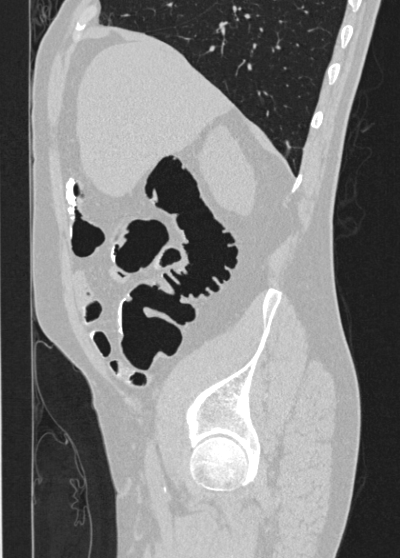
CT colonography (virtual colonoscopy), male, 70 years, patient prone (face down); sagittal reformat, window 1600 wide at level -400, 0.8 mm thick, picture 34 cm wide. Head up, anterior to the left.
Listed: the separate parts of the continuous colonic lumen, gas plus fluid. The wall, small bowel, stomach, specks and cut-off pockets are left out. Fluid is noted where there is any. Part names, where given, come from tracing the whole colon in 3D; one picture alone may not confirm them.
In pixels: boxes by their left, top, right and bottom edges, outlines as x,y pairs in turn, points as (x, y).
The plane lies 9 cm right of the midline. 4 separate pieces of colon lumen.
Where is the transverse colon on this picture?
(l=66, t=180, r=78, b=205), 1.0 cm wide, about 80% fluid, contrast-tagged, about 1140 HU, up to 8 mm deep, fluid at (l=66, t=180, r=75, b=204); outline (69,208,76,209,80,214,79,217,81,220,100,229,103,234,104,238,102,242,87,255,80,256,76,254,72,248,72,239,69,238,68,235,69,228,74,225,75,221,71,218,72,214,69,212), 2.3 cm wide, fluid fills about 5%, contrast-tagged, about 1020 HU, up to 7 mm deep, fluid at (l=68, t=208, r=75, b=213); (l=115, t=220, r=167, b=271), 3.0 cm wide, gas, with bright residue at its wall.
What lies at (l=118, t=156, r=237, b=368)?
Stretch from the hepatic flexure to the cecum, 3.4 cm wide, a little fluid, tagged bright, near 820 HU, up to 4 mm deep, fluid at (l=118, t=308, r=122, b=326).